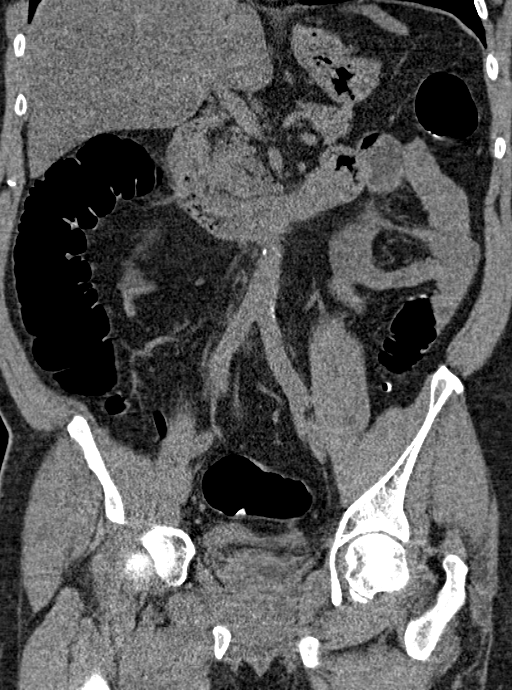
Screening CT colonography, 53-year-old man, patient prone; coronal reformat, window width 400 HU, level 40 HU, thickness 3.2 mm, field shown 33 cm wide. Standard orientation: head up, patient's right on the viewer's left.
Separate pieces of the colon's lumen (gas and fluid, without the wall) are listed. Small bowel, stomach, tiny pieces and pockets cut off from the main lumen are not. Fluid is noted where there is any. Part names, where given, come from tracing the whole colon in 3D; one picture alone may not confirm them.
Pixels: a box is [left, top, right, bottom], an outline [x, y, x, y, ...], a point [x, y].
Colon lumen: 5 pieces.
1. Stretch from the right colic (hepatic) flexure to the cecum-ascending junction, on the patient's right: outline [100, 136, 116, 137, 126, 156, 128, 143, 134, 143, 152, 167, 152, 182, 140, 193, 135, 174, 130, 196, 121, 188, 116, 193, 110, 182, 113, 203, 106, 213, 85, 206, 93, 225, 82, 226, 76, 214, 60, 216, 84, 239, 82, 250, 62, 254, 88, 266, 88, 278, 75, 286, 88, 285, 81, 294, 94, 292, 88, 307, 100, 308, 106, 320, 99, 341, 109, 344, 111, 381, 102, 391, 85, 392, 57, 375, 78, 370, 77, 363, 50, 369, 38, 360, 35, 344, 43, 336, 25, 322, 15, 256, 31, 190, 47, 181, 56, 163, 72, 160, 82, 167, 79, 152]; 3.8 cm wide.
2. Cecum, on the patient's right: [107, 398, 120, 412]; 0.7 cm wide.
3. Sigmoid colon, across the midline: [204, 456, 307, 516]; 3.2 cm wide.
4. Descending colon near the sigmoid colon, on the patient's left: outline [414, 304, 429, 310, 432, 318, 429, 328, 432, 329, 434, 335, 431, 340, 425, 341, 424, 346, 418, 348, 419, 357, 408, 365, 394, 369, 381, 361, 380, 356, 384, 353, 393, 359, 398, 358, 393, 350, 385, 347, 385, 342, 399, 343, 398, 334, 392, 328, 393, 324, 407, 305]; 2.2 cm wide.
5. Splenic flexure, on the patient's left: [417, 77, 476, 135]; 3.4 cm wide.